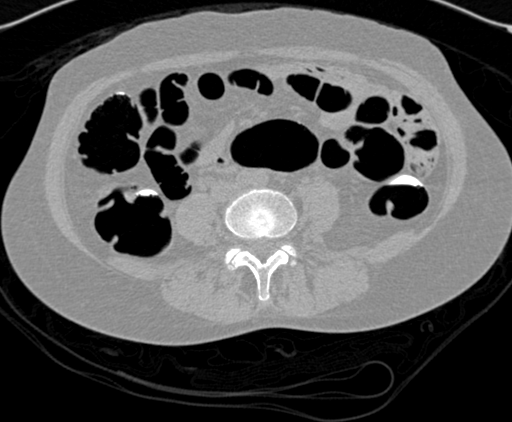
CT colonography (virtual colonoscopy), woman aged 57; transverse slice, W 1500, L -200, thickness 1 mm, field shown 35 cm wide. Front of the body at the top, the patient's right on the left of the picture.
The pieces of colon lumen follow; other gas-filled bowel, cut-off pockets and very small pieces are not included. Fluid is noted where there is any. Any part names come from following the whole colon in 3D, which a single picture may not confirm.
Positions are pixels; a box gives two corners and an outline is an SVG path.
The fluid lies against the front wall of the bowel, so the patient is prone (face down).
The slice lies about 1 cm above the iliac crests. Colon lumen: 5 pieces.
| Part | Side | Place | Width | Content |
| --- | --- | --- | --- | --- |
| transverse colon | on the patient's right | x1=79 y1=95 x2=141 y2=173 | 2.9 cm | gas |
| ascending colon | on the patient's right | x1=95 y1=190 x2=170 y2=255 | 3.1 cm | gas, with bright residue at its wall |
| sigmoid colon | near the midline | x1=231 y1=120 x2=317 y2=171 | 3.4 cm | gas |
| sigmoid colon | on the patient's left | outline M355 126L366 130L379 128L392 136L402 149L401 167L380 180L372 179L360 172L354 164L360 161L356 151L363 147L365 139L362 137L354 142L346 136L347 131Z | 2.8 cm | gas |
| descending colon | on the patient's left | x1=370 y1=175 x2=427 y2=218 | 2.3 cm | fluid fills about 15%, tagged bright, near 1080 HU, up to 9 mm deep, fluid at x1=390 y1=175 x2=422 y2=188 |